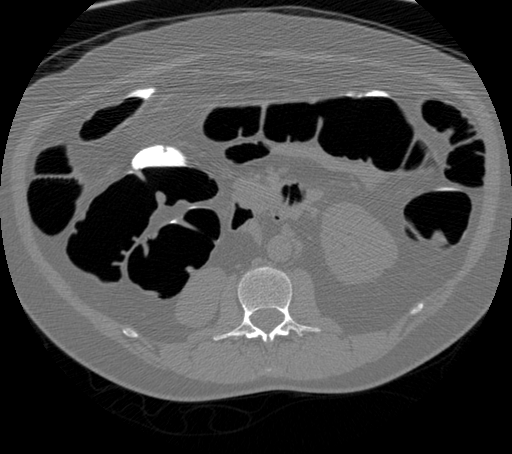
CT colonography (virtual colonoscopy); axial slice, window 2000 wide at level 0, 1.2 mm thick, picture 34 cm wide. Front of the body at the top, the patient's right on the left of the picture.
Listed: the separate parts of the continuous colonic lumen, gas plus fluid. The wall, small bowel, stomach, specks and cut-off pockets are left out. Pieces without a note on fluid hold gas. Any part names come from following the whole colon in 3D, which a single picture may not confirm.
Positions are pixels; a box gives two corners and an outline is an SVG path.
The fluid lies against the front wall of the bowel, so the patient is prone (lying on the front).
Level: about 9 cm above the iliac crests. Colon lumen: 9 pieces.
1. Colon, on the patient's right: x1=28 y1=178 x2=80 y2=234; 2.9 cm wide.
2. Colon, on the patient's right: x1=35 y1=146 x2=70 y2=173; 1.6 cm wide.
3. Colon, on the patient's right: outline M157 144L175 148L188 168L206 174L217 190L206 199L179 198L171 205L165 203L164 192L156 190V207L146 226L138 236L131 237L133 243L127 250L119 251L122 260L110 263L118 266L119 278L103 280L73 262L67 252L69 239L78 232L76 223L86 218L93 200L128 174L141 150Z; 3.5 cm wide; 15% of it is fluid, contrast-tagged, about 1380 HU, up to 22 mm deep, fluid at x1=128 y1=144 x2=188 y2=176.
4. Colon, on the patient's right: outline M139 99L141 100L139 105L133 111L127 112L126 113L129 114L109 131L96 138L85 139L81 136L80 132L84 123L90 120L97 111L108 110L127 101L131 102Z; 1.4 cm wide.
5. Colon, on the patient's right: outline M193 209L211 210L216 215L218 236L211 240L213 247L203 264L197 268L190 264L184 267L188 277L179 291L160 297L162 295L155 289H145L130 278L129 257L140 245L146 258L150 249L148 240H154L171 220L198 232L199 229L184 218Z; 2.8 cm wide; a trace of fluid.
6. Colon, near the midline: x1=204 y1=107 x2=260 y2=140; 2.1 cm wide.
7. Colon, on the patient's left: outline M369 91L386 93L412 131L405 153L394 169L379 168L370 156L365 160L354 159L326 151L318 140L324 124L321 115L317 116L313 135L305 140L291 141L287 134L285 140L276 141L265 135L267 109L271 105H314L339 99L348 92Z; 4.3 cm wide; 5% of it is fluid, contrast-tagged, about 680 HU, up to 6 mm deep, fluid at x1=341 y1=91 x2=389 y2=99.
8. Colon, on the patient's left: x1=404 y1=192 x2=470 y2=243; 2.6 cm wide; gas-filled; some tagged residue lies along the wall.
9. Colon, on the patient's left: x1=405 y1=143 x2=423 y2=169; 0.8 cm wide.